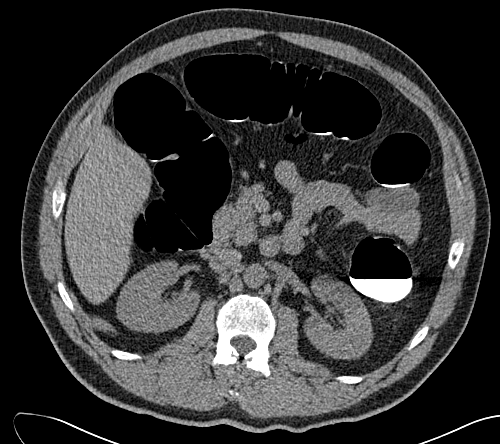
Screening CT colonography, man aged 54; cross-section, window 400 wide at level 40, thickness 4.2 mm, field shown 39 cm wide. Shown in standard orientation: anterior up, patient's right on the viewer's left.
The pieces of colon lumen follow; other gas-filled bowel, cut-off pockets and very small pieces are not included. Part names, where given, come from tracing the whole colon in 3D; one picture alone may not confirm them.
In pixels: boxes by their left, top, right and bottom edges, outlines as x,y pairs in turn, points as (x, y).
The fluid lies against the back wall of the bowel, so the patient is supine.
Height: about 9 cm above the top of the iliac crests. Colon lumen: 6 pieces.
1. Right colic (hepatic) flexure running into the ascending colon, on the patient's right: outline (143,74,169,84,184,103,182,111,192,112,202,121,210,132,198,144,215,138,226,151,229,186,210,216,211,238,207,243,171,204,165,195,167,188,156,175,158,164,179,160,182,151,152,158,149,153,155,145,137,150,116,125,118,90); 5.2 cm wide; filled with gas.
2. Ascending colon, on the patient's right: (l=137, t=218, r=150, b=246); 0.7 cm wide; filled with gas.
3. Ascending colon, on the patient's right: outline (160,202,201,245,200,247,182,248,176,245,173,250,158,249,156,247,146,212,154,203); 2.4 cm wide; gas only.
4. Transverse colon, across the midline: outline (227,55,262,57,268,61,270,73,275,64,283,66,286,78,289,65,293,67,294,78,302,66,307,71,302,93,312,70,318,72,318,82,326,73,352,80,375,99,378,120,369,132,349,137,339,136,333,129,328,134,318,134,306,128,303,108,295,110,293,100,283,117,274,121,254,119,249,113,242,118,218,115,191,93,185,72,196,60); 4.9 cm wide; gas, with bright residue at its wall.
5. Descending colon, on the patient's left: (l=351, t=239, r=410, b=301); 4.3 cm wide; 40% of it is fluid, tagged (1120 HU), up to 20 mm deep, fluid at (l=351, t=276, r=410, b=301).
6. Transverse colon, on the patient's left: (l=372, t=134, r=428, b=187); 3.7 cm wide; a little fluid, contrast-tagged, about 260 HU, up to 5 mm deep, fluid at (l=393, t=182, r=412, b=187).